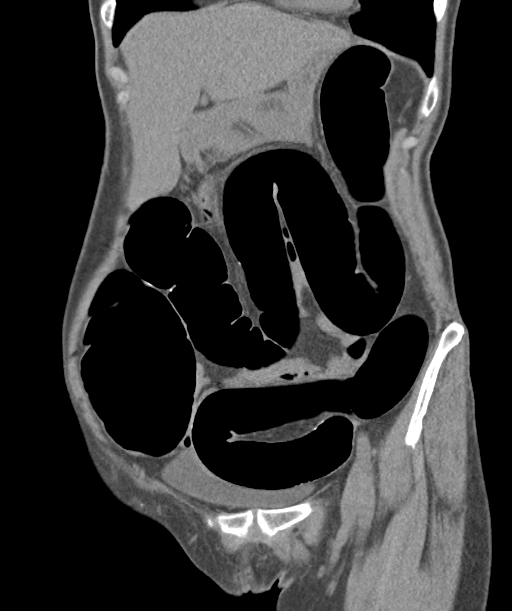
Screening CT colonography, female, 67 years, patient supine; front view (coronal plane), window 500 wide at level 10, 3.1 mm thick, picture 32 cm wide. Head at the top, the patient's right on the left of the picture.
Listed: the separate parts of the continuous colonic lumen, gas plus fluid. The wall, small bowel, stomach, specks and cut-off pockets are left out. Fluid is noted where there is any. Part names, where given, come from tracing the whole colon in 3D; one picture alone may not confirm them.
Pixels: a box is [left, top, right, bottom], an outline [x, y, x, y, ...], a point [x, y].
The open lumen of the colon shows in 6 places.
Cecum, on the patient's right, at [82, 289, 193, 453]: 6.7 cm wide. Cecum near the ascending colon, on the patient's right, at outline [117, 272, 130, 273, 137, 278, 139, 285, 130, 292, 113, 299, 94, 311, 91, 311, 92, 304, 99, 290, 107, 278]: 1.4 cm wide. Transverse colon, on the patient's right, at outline [159, 199, 177, 201, 187, 210, 189, 219, 182, 224, 189, 228, 184, 235, 186, 240, 198, 228, 220, 251, 225, 279, 218, 284, 231, 287, 240, 308, 228, 325, 247, 318, 247, 332, 257, 329, 263, 343, 270, 342, 280, 349, 277, 356, 250, 366, 212, 359, 196, 346, 188, 322, 170, 298, 178, 284, 166, 288, 155, 285, 130, 265, 125, 244, 132, 219, 143, 206]: 3.8 cm wide. Sigmoid colon near the descending colon, across the midline, at outline [403, 318, 421, 322, 425, 348, 412, 382, 389, 408, 372, 417, 362, 417, 347, 396, 346, 409, 321, 406, 312, 413, 253, 430, 238, 432, 228, 428, 229, 436, 223, 440, 278, 445, 301, 440, 328, 420, 343, 419, 351, 425, 350, 446, 337, 466, 312, 479, 265, 488, 225, 479, 200, 457, 193, 429, 206, 398, 222, 391, 274, 391, 325, 383, 339, 384, 345, 396, 346, 383, 369, 359, 379, 336]: 3.1 cm wide. Transverse colon, on the patient's left, at outline [279, 151, 309, 157, 326, 175, 350, 228, 352, 272, 361, 276, 372, 295, 381, 296, 382, 285, 363, 259, 361, 213, 364, 209, 377, 209, 387, 220, 401, 251, 402, 288, 392, 314, 373, 332, 349, 332, 324, 311, 303, 266, 275, 179, 271, 180, 270, 196, 292, 291, 295, 329, 287, 344, 265, 332, 261, 318, 268, 311, 255, 301, 246, 268, 231, 243, 225, 199, 235, 171, 254, 157]: 3.6 cm wide. Left colic (splenic) flexure running into the transverse colon, on the patient's left, at [322, 48, 389, 199]: 3.9 cm wide.